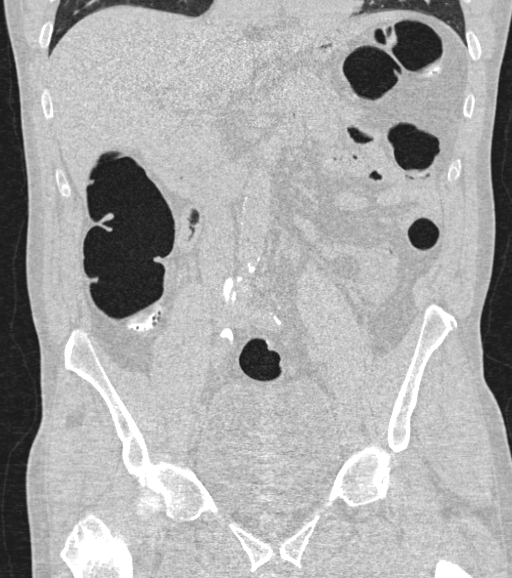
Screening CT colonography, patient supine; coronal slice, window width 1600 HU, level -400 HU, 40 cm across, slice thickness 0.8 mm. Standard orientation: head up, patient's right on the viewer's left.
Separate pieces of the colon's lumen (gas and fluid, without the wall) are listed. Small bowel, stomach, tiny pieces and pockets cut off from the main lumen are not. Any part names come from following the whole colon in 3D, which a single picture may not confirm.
In pixels: boxes by their left, top, right and bottom edges, outlines as x,y pairs in turn, points as (x, y).
The open lumen of the colon shows in 8 places.
1. Ascending colon near the right colic (hepatic) flexure, on the patient's right: (l=84, t=153, r=173, b=318); 4.8 cm wide; no fluid.
2. Ascending colon near the cecum, on the patient's right: outline (152,311,159,313,159,316,150,328,139,330,130,328,126,325,126,320,137,317,145,312); 1.3 cm wide; filled with fluid, tagged bright, near 360 HU.
3. Sigmoid colon, near the midline: (l=239, t=339, r=280, b=379); 2.5 cm wide; no fluid.
4. Descending colon, on the patient's left: (l=343, t=47, r=399, b=98); 3.5 cm wide; no fluid.
5. Left colic (splenic) flexure, on the patient's left: (l=375, t=30, r=384, b=43); 0.6 cm wide; no fluid.
6. Descending colon, on the patient's left: (l=388, t=124, r=438, b=168); 2.9 cm wide; gas only.
7. Left colic (splenic) flexure, on the patient's left: (l=393, t=22, r=441, b=70); 3.2 cm wide; filled with gas.
8. Descending colon, on the patient's left: (l=408, t=218, r=438, b=248); 2.2 cm wide; gas-filled, no fluid.